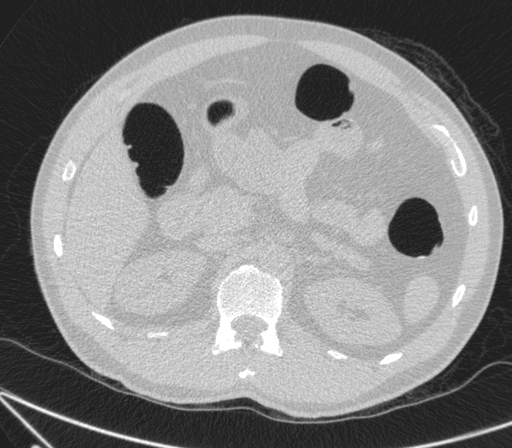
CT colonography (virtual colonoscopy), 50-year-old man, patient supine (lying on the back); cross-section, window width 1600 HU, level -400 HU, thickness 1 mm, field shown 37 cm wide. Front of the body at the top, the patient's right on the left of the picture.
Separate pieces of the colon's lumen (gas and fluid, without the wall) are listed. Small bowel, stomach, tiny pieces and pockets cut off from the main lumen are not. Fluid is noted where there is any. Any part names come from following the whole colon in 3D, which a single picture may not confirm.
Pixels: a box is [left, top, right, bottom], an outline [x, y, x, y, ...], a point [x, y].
Level: about 14 cm above the top of the iliac crests. Colon lumen: 3 pieces.
1. Right colic (hepatic) flexure, on the patient's right: [123, 103, 182, 196]; 3.6 cm wide.
2. Transverse colon, on the patient's left: [296, 65, 352, 119]; 3.7 cm wide.
3. Descending colon, on the patient's left: [389, 198, 442, 256]; 3.5 cm wide.